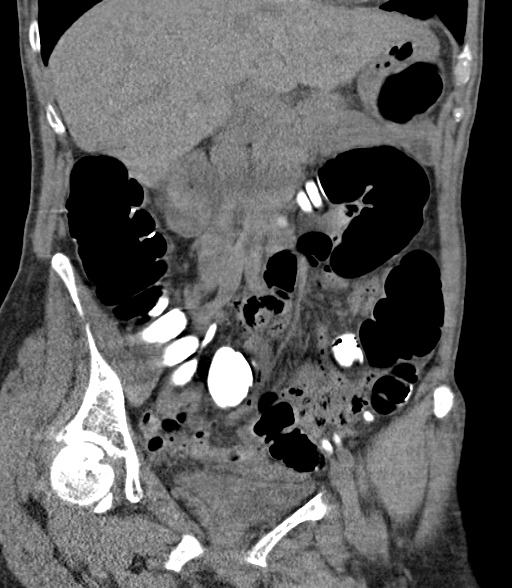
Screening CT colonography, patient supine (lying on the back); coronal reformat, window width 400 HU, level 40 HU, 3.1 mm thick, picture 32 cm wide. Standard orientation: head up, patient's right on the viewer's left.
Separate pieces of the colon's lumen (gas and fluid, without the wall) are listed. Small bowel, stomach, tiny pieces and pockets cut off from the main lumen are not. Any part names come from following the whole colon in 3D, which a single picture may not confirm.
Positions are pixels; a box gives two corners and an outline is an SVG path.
The open lumen of the colon shows in 16 places.
1. Right colic (hepatic) flexure running into the ascending colon, on the patient's right: outline M86 158L113 160L121 165L124 180L129 184L134 181L141 190L139 204L129 203L126 217L131 220L142 210L153 223L151 230L136 240L142 243L158 234L164 242L163 253L152 260L162 265L159 276L114 303H107L99 295L98 290L106 282L94 281L89 276L79 251L82 243L71 231V210L67 205L72 173L76 164Z; 3.6 cm wide; gas-filled; some tagged residue lies along the wall.
2. Ascending colon, on the patient's right: outline M154 290L157 293L155 299L151 304L141 310L140 312L131 315L130 317H123L119 312L118 310L120 307L124 305L126 302L132 301L134 298Z; 0.9 cm wide; filled with gas.
3. Ascending colon near the cecum, on the patient's right: x1=147 y1=300 x2=165 y2=315; 0.6 cm wide; filled with fluid, tagged (1750 HU).
4. Ascending colon near the cecum, on the patient's right: x1=147 y1=313 x2=181 y2=338; 1.3 cm wide; fluid-filled, almost no gas, tagged (2470 HU).
5. Cecum-ascending junction, on the patient's right: outline M187 338L193 339V349L184 358L177 360L173 363H169L167 360L169 348L174 343L180 341L181 339Z; 1.0 cm wide; filled with fluid, contrast-tagged, about 1920 HU.
6. Cecum near the ascending colon, on the patient's right: x1=176 y1=364 x2=190 y2=381; 0.6 cm wide; filled with fluid, tagged bright, near 850 HU.
7. Cecum, near the midline: x1=209 y1=348 x2=251 y2=404; 2.6 cm wide; filled with fluid, tagged bright, near 1090 HU.
8. Sigmoid colon, near the midline: outline M282 404L290 407L292 422L277 429L274 436L277 438L288 436L298 430L297 435L305 437L312 446L311 468H296L287 463L284 456L278 458L273 455L270 448L275 445V438L270 437L266 440L268 433H259L255 429L266 411Z; 1.8 cm wide; filled with gas.
9. Transverse colon, on the patient's left: x1=300 y1=186 x2=319 y2=205; 0.7 cm wide; filled with fluid, tagged bright, near 980 HU.
10. Transverse colon, on the patient's left: outline M382 149L397 152L423 173L427 194L420 208V223L392 254L361 272L344 274L335 268L333 257L340 247L346 246L345 233L354 220L364 209L376 207L372 201H364L376 186L373 182L364 183L354 198L336 200L319 190L320 176L328 164L347 152Z; 3.2 cm wide; a little fluid, contrast-tagged, about 320 HU, fluid at x1=318 y1=181 x2=325 y2=194.
11. Transverse colon, on the patient's left: x1=331 y1=334 x2=362 y2=365; 1.6 cm wide; filled with fluid, contrast-tagged, about 790 HU.
12. Transverse colon, on the patient's left: x1=361 y1=254 x2=442 y2=363; 3.7 cm wide; gas only.
13. Sigmoid colon, on the patient's left: x1=373 y1=398 x2=390 y2=411; 0.6 cm wide; gas-filled, no fluid.
14. Sigmoid colon, on the patient's left: outline M382 378L392 379L395 382L401 384V386L407 389L408 391L401 398V400L395 401L391 399L383 388L376 387V383Z; 1.0 cm wide; filled with gas.
15. Splenic flexure running into the transverse colon, on the patient's left: x1=383 y1=64 x2=440 y2=119; 2.5 cm wide; no fluid.
16. Sigmoid colon, on the patient's left: x1=398 y1=366 x2=414 y2=379; 0.7 cm wide; filled with gas.